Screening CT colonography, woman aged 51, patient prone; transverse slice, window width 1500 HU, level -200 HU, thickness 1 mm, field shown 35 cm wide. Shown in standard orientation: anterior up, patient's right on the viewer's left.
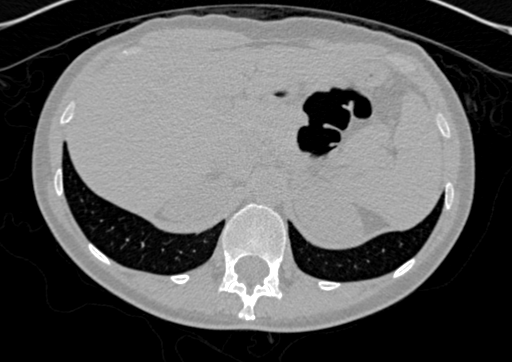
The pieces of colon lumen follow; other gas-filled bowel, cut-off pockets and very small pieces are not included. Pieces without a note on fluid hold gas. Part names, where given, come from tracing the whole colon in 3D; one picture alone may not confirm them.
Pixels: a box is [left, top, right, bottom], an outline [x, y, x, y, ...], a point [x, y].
The slice lies about 13 cm above the top of the iliac crests. Colon lumen: one piece.
1. Descending colon running into the left colic (splenic) flexure, on the patient's left: outline [332, 89, 351, 90, 366, 98, 370, 114, 366, 117, 356, 116, 353, 99, 348, 100, 346, 104, 342, 103, 340, 106, 349, 113, 346, 126, 341, 129, 328, 122, 321, 125, 324, 129, 338, 132, 339, 140, 330, 141, 327, 145, 335, 146, 318, 155, 303, 150, 298, 142, 299, 130, 310, 124, 304, 104, 313, 94, 328, 93]; 2.0 cm wide.
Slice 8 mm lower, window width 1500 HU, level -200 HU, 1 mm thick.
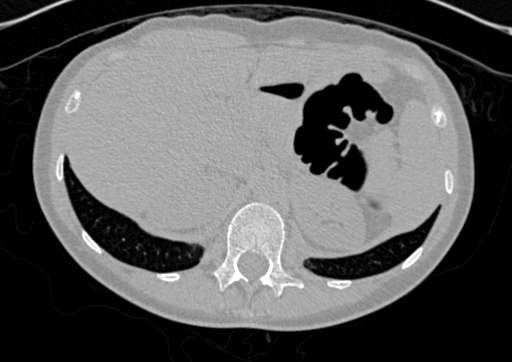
Colon lumen: one piece.
1. Descending colon running into the left colic (splenic) flexure, on the patient's left: outline [347, 74, 359, 75, 392, 110, 386, 122, 380, 122, 378, 110, 370, 108, 360, 120, 346, 104, 341, 108, 349, 118, 346, 126, 341, 128, 332, 123, 326, 126, 341, 133, 333, 140, 336, 146, 347, 141, 339, 153, 341, 157, 348, 154, 352, 145, 360, 153, 365, 172, 357, 189, 342, 183, 342, 176, 328, 176, 339, 163, 337, 160, 320, 173, 312, 172, 312, 163, 302, 160, 303, 155, 296, 152, 294, 144, 309, 98, 330, 85, 336, 86]; 2.5 cm wide.
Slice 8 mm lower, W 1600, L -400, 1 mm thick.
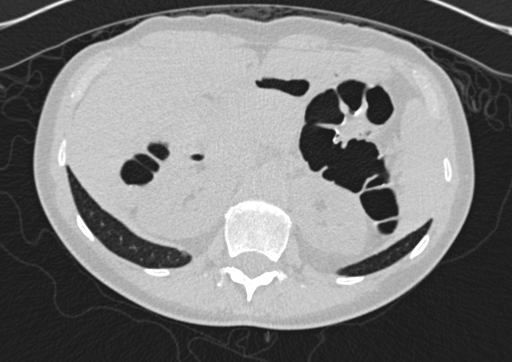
The open lumen of the colon shows in 7 places.
1. Right colic (hepatic) flexure, on the patient's right: [121, 155, 158, 183]; 1.6 cm wide.
2. Right colic (hepatic) flexure, on the patient's right: [149, 144, 167, 159]; 0.8 cm wide.
3. Descending colon running into the left colic (splenic) flexure, on the patient's left: outline [330, 89, 336, 94, 342, 120, 313, 124, 333, 130, 331, 141, 334, 145, 340, 142, 342, 149, 352, 139, 373, 144, 376, 159, 382, 160, 387, 174, 385, 182, 367, 187, 379, 176, 375, 172, 367, 176, 355, 192, 324, 177, 323, 173, 329, 167, 326, 164, 313, 170, 304, 158, 300, 138, 307, 123, 307, 107, 315, 97]; 2.6 cm wide.
4. Left colic (splenic) flexure, on the patient's left: [338, 81, 364, 110]; 1.5 cm wide.
5. Descending colon, on the patient's left: [360, 189, 397, 219]; 2.0 cm wide.
6. Left colic (splenic) flexure, on the patient's left: [366, 86, 392, 123]; 1.6 cm wide.
7. Descending colon, on the patient's left: [379, 221, 396, 233]; 0.7 cm wide.